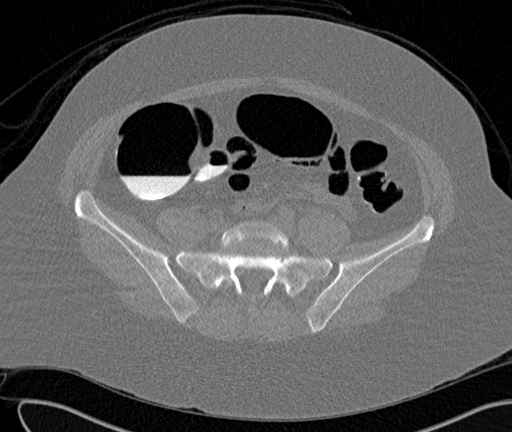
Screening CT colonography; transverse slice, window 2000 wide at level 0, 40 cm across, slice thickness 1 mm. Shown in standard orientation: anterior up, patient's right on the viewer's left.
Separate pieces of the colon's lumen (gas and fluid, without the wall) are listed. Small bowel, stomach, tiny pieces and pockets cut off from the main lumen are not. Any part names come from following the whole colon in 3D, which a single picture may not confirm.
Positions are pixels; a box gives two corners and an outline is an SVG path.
Patient supine: fluid settles along the back wall.
Level: about 3 cm below the top of the iliac crests. The open lumen of the colon shows in 5 places.
Ascending colon near the cecum, on the patient's right, at x1=118 y1=103 x2=197 y2=199: 5.4 cm wide, 20% of it is fluid, contrast-tagged, about 810 HU, up to 21 mm deep, fluid at x1=121 y1=173 x2=190 y2=199. Upper cecum or lowest ascending colon, on the patient's right, at outline M195 109L203 111L210 119L212 130L211 140L208 145H204L203 143L201 136L202 132L200 130Z: 1.0 cm wide, no fluid. Transverse colon, near the midline, at x1=237 y1=95 x2=331 y2=156: 4.6 cm wide, gas-filled, no fluid. Sigmoid-descending junction, on the patient's left, at x1=351 y1=141 x2=386 y2=170: 2.1 cm wide, no fluid. Sigmoid-descending junction, on the patient's left, at outline M376 172L383 173V175L379 178L382 183L380 186L382 192L387 190L388 185L391 182L394 184L397 191H401V196L382 211L376 210L373 203L364 197L363 192L365 189L360 185L363 176Z: 1.4 cm wide, gas, with bright residue at its wall.